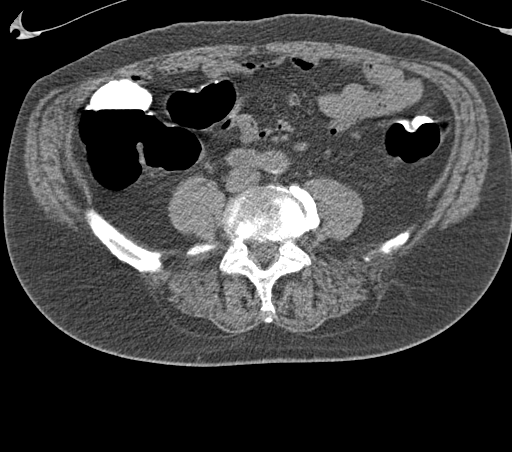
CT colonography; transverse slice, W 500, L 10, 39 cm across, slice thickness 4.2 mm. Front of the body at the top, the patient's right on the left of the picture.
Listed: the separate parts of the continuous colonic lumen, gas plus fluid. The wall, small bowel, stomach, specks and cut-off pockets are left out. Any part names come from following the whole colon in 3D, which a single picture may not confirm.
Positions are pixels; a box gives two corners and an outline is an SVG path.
The fluid lies against the front wall of the bowel, so the patient is prone.
Height: about 1 cm below the iliac crests. 3 separate pieces of colon lumen.
1. Loop of colon, on the patient's right: outline M121 80L144 90V116L166 128L181 129L197 141L199 150L191 164L172 169L149 164L145 143L138 140L134 149L140 170L134 180L113 186L98 178L82 135L83 116L98 89Z; 4.5 cm wide; fluid fills about 20%, contrast-tagged, about 810 HU, up to 26 mm deep, fluid at x1=87 y1=80 x2=144 y2=113.
2. Loop of colon, on the patient's right: x1=169 y1=82 x2=234 y2=127; 2.5 cm wide; no fluid.
3. Loop of colon, on the patient's left: x1=388 y1=117 x2=438 y2=160; 2.9 cm wide; fluid fills about 20%, contrast-tagged, about 630 HU, up to 13 mm deep, fluid at x1=398 y1=117 x2=433 y2=133.
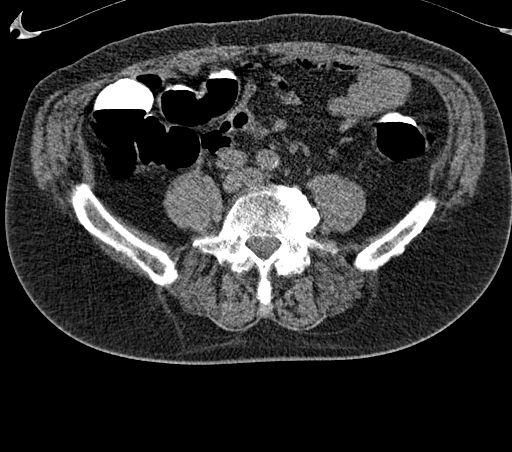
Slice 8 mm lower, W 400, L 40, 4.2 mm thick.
4 separate pieces of colon lumen.
1. Loop of colon, on the patient's right: outline M122 79L146 87L142 121L152 117L163 127L165 135L174 127L196 136L198 146L192 161L172 167L151 157L144 162L135 139L131 140L134 159L104 141L97 129L96 101L104 88Z; 3.6 cm wide; about 25% fluid, tagged bright, near 810 HU, up to 25 mm deep, fluid at x1=95 y1=79 x2=146 y2=111.
2. Loop of colon, on the patient's right: x1=109 y1=155 x2=131 y2=174; 0.9 cm wide; gas-filled, no fluid.
3. Loop of colon, on the patient's right: outline M212 80L235 82V96L228 107L217 113L209 111L208 118L194 124L169 119L166 116L163 109L165 93L189 92L200 107L203 102L206 103L205 99H212L208 86V82Z; 2.2 cm wide; gas-filled; some tagged residue lies along the wall.
4. Loop of colon, on the patient's left: x1=378 y1=114 x2=423 y2=159; 2.9 cm wide; 15% of it is fluid, tagged (640 HU), up to 11 mm deep, fluid at x1=381 y1=114 x2=415 y2=127.
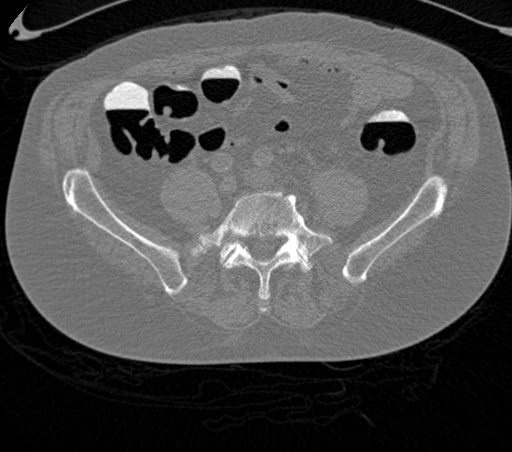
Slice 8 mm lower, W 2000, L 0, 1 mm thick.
Colon lumen: 4 pieces.
1. Loop of colon, on the patient's right: outline M126 81L147 91L149 109L138 120L141 127L152 119L153 127L167 145L171 131L178 130L192 136L194 144L185 156L172 162L168 152L160 156L153 146L150 156L144 158L136 150L137 141L124 127L121 131L130 144V151L124 153L117 148L105 108V97L116 85Z; 3.1 cm wide; about 30% fluid, contrast-tagged, about 810 HU, up to 24 mm deep, fluid at x1=105 y1=81 x2=149 y2=111.
2. Loop of colon, on the patient's right: x1=154 y1=86 x2=197 y2=117; 1.9 cm wide; gas, with bright residue at its wall.
3. Loop of colon, on the patient's right: x1=202 y1=69 x2=237 y2=102; 2.3 cm wide; 30% of it is fluid, tagged (670 HU), up to 10 mm deep, fluid at x1=202 y1=69 x2=232 y2=81.
4. Loop of colon, on the patient's left: x1=361 y1=110 x2=414 y2=154; 2.4 cm wide; fluid fills about 25%, tagged bright, near 720 HU, up to 11 mm deep, fluid at x1=369 y1=110 x2=408 y2=123.